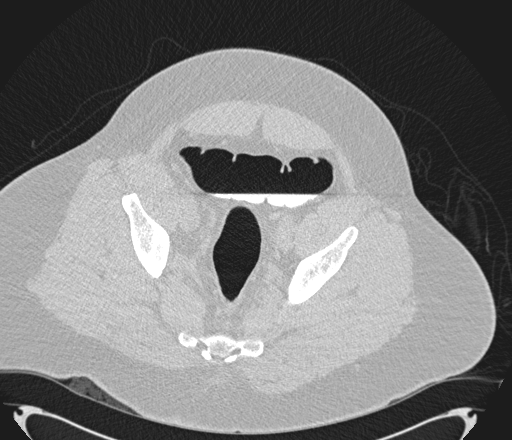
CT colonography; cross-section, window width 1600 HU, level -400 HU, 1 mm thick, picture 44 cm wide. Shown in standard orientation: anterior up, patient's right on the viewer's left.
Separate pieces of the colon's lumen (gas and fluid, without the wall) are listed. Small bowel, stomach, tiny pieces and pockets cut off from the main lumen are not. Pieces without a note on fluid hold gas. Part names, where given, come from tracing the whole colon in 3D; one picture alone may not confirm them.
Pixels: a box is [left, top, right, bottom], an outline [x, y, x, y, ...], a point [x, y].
Patient supine: fluid settles along the posterior wall.
The slice lies about 10 cm below the iliac crests. The open lumen of the colon shows in 2 places.
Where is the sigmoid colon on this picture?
Across the midline, outline [188, 147, 199, 148, 200, 155, 207, 150, 225, 150, 232, 154, 233, 163, 239, 154, 270, 156, 281, 163, 281, 174, 285, 166, 288, 172, 292, 171, 290, 162, 296, 158, 309, 158, 314, 164, 323, 159, 331, 166, 331, 182, 319, 196, 292, 207, 273, 205, 266, 200, 256, 203, 218, 197, 196, 182, 192, 167, 180, 154], 4.0 cm wide, fluid fills about 15%, tagged (530 HU), up to 14 mm deep, fluid at [210, 192, 319, 207].
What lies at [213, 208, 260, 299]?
Rectum near the sigmoid colon, 3.7 cm wide.
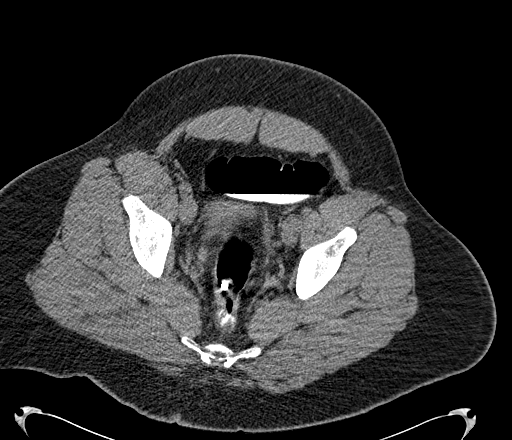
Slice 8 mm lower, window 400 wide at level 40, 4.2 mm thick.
3 separate pieces of colon lumen.
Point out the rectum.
[218, 246, 246, 292], 2.4 cm wide, about 30% fluid, about 170 HU, up to 16 mm deep, fluid at [219, 274, 238, 292]; [222, 316, 233, 325], 0.7 cm wide, filled with fluid, near 180 HU.
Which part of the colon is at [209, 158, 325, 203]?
Sigmoid colon, 3.6 cm wide, fluid fills about 15%, tagged bright, near 520 HU, up to 10 mm deep, fluid at [224, 192, 312, 203].
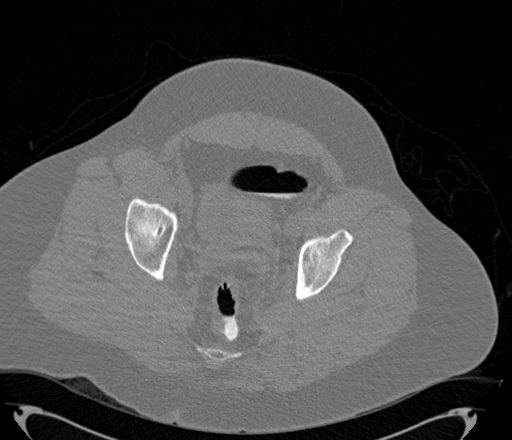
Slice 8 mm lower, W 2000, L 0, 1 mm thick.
The open lumen of the colon shows in 2 places.
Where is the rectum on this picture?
Outline [224, 284, 225, 288, 227, 290, 228, 289, 230, 297, 233, 301, 232, 308, 238, 325, 238, 334, 231, 340, 228, 339, 219, 328, 219, 313, 222, 311, 218, 302, 218, 296, 220, 287, 222, 291, 225, 290], 1.6 cm wide, 55% of it is fluid, tagged (650 HU), up to 25 mm deep, fluid at [219, 312, 238, 340].
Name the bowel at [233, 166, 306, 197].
Sigmoid colon, 2.5 cm wide, fluid fills about 10%, tagged (380 HU), up to 5 mm deep, fluid at [260, 192, 298, 197].